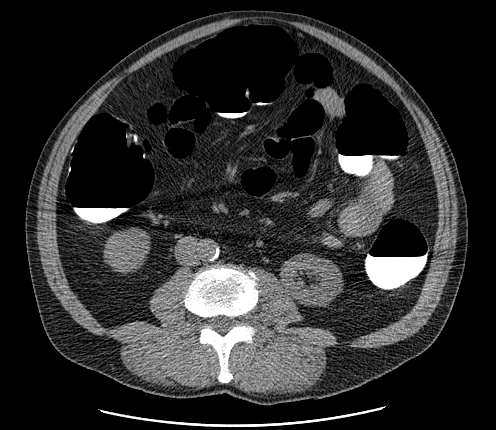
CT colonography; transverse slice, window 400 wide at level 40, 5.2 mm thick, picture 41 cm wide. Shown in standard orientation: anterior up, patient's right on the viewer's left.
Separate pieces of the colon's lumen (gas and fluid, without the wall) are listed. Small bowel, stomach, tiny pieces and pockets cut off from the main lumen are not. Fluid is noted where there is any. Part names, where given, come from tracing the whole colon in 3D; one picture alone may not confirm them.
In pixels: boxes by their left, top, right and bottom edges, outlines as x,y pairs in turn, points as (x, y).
Patient supine: fluid settles along the back wall.
Height: about 5 cm above the top of the iliac crests. Colon lumen: 4 pieces.
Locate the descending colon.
On the patient's left, (l=369, t=221, r=426, b=288), 4.2 cm wide, fluid fills about 50%, contrast-tagged, about 880 HU, up to 30 mm deep, fluid at (l=369, t=253, r=423, b=288).
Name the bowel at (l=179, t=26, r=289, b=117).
Transverse colon, 5.1 cm wide, under 5% fluid, tagged (830 HU), up to 6 mm deep, fluid at (l=219, t=111, r=245, b=117).
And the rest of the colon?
Ascending colon near the cecum, on the patient's right, outline (98,115,107,115,120,123,126,152,129,154,133,148,141,154,128,175,128,183,135,180,145,162,152,174,151,185,142,198,104,221,83,218,74,202,85,196,74,187,69,194,66,192,72,161,83,141,79,138), 4.6 cm wide, about 10% fluid, tagged bright, near 920 HU, up to 14 mm deep, fluid at (l=75, t=205, r=126, b=221).
Transverse colon, on the patient's left, (l=337, t=86, r=405, b=173), 4.3 cm wide, 15% of it is fluid, contrast-tagged, about 860 HU, up to 18 mm deep, fluid at (l=340, t=152, r=397, b=173).